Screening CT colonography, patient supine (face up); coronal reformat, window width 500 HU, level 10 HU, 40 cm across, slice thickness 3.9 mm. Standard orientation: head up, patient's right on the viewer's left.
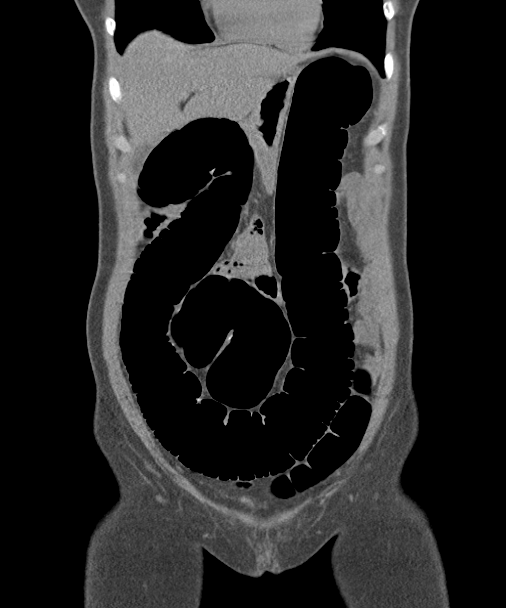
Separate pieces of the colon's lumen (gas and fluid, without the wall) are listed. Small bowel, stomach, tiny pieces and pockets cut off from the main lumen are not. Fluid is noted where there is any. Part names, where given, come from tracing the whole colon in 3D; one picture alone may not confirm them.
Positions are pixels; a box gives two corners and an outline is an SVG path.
The open lumen of the colon shows in 6 places.
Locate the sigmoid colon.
Near the midline, x1=275 y1=477 x2=292 y2=495, 1.1 cm wide; on the patient's left, outline M301 467L307 468L317 477L314 481L307 485L301 488H297L291 475L294 470Z, 1.5 cm wide; on the patient's left, outline M354 396L368 404V417L363 432L348 456L329 472L320 475L309 462L310 454L328 434L338 439L344 438L331 427L339 411Z, 2.3 cm wide.
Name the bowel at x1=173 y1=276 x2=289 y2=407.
Stretch from the ascending colon to the cecum, 4.6 cm wide.
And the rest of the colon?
Transverse colon, across the midline, outline M332 58L364 70L371 92L359 119L338 127L346 133L335 159L339 179L326 189L334 194L329 208L336 211L338 239L334 249L320 252L339 263L337 289L345 296L346 312L341 323L352 337L351 355L345 356L352 363L348 393L334 400L338 405L327 424L319 421L325 428L301 459L287 451L293 463L285 469L254 472L249 479L211 476L181 461L144 416L121 345L123 307L146 248L156 238L162 241L161 233L170 231L200 194L214 193L216 179L235 171L215 175L214 165L206 170L208 180L191 186V196L162 205L142 198L141 174L153 151L193 122L227 120L244 136L250 183L242 203L229 200L238 207L235 227L209 268L170 305L162 335L185 365L180 374L190 373L198 382L195 406L211 400L224 407V427L235 410L248 412L250 419L254 412L265 427L261 407L276 394H291L284 387L294 368L307 371L294 363L292 348L297 339L309 338L293 329L277 267L279 167L297 81L311 64Z, 5.2 cm wide.
Junction of the sigmoid and descending colon, on the patient's left, x1=357 y1=375 x2=366 y2=386, 0.6 cm wide.